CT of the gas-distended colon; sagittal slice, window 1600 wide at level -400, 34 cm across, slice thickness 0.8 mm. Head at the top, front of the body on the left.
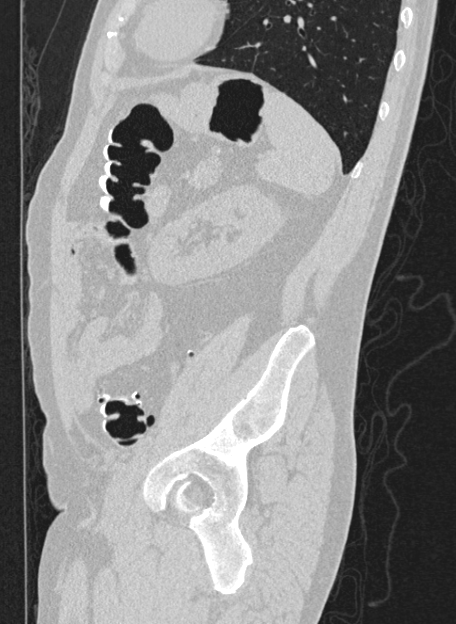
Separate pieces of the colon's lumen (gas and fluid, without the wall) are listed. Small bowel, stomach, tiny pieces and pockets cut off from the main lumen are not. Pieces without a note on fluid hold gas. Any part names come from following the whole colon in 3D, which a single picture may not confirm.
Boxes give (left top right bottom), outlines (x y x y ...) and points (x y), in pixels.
The fluid lies against the front wall of the bowel, so the patient is prone.
The plane lies 7 cm left of the midline. The open lumen of the colon shows in 2 places.
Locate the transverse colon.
Outline (138 105 149 105 157 110 171 129 172 142 161 150 149 139 139 140 146 148 144 152 157 155 159 162 148 174 147 185 138 181 131 183 132 187 143 189 141 193 134 193 131 200 141 201 147 215 143 225 134 227 120 213 101 205 101 198 107 194 99 179 106 173 105 164 109 161 118 166 122 164 109 157 108 148 123 146 113 140 113 131), 2.5 cm wide, about 5% fluid, tagged bright, near 1060 HU, fluid at (99 161 113 209).
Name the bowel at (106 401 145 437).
Sigmoid colon, 1.7 cm wide, gas-filled; some tagged residue lies along the wall.